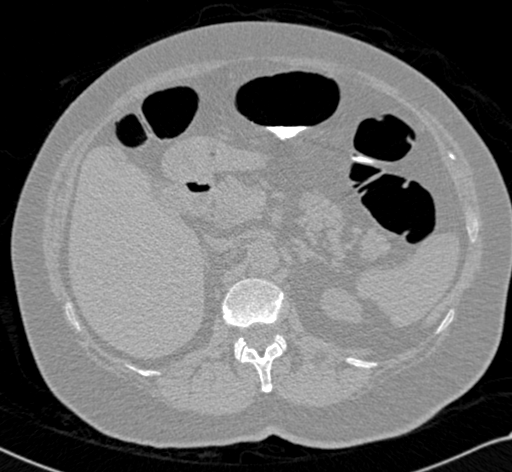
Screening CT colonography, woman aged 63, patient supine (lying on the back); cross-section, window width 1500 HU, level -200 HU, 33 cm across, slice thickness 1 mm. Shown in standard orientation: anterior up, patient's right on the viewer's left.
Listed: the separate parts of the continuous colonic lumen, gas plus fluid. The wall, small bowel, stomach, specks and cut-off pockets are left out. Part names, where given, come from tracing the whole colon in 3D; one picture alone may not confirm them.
Pixels: a box is [left, top, right, bottom], an outline [x, y, x, y, ...], a point [x, y].
The slice lies about 10 cm above the iliac crests. 6 separate pieces of colon lumen.
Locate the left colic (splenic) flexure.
On the patient's left, [350, 164, 379, 181], 1.0 cm wide, gas-filled, no fluid; left colic (splenic) flexure running into the transverse colon, on the patient's left, [354, 115, 414, 160], 2.6 cm wide, gas only; descending colon running into the left colic (splenic) flexure, on the patient's left, outline [383, 175, 402, 178, 404, 181, 400, 186, 403, 189, 413, 181, 429, 194, 433, 204, 434, 224, 431, 231, 421, 239, 410, 242, 407, 239, 409, 229, 397, 233, 384, 227, 363, 203, 362, 197, 368, 189, 359, 190], 2.8 cm wide, gas-filled, no fluid.
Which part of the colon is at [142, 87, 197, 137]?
Right colic (hepatic) flexure, 2.9 cm wide, gas only.
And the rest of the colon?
Right colic (hepatic) flexure, on the patient's right, [117, 115, 145, 146], 1.6 cm wide, no fluid.
Transverse colon, near the midline, [236, 72, 338, 125], 3.5 cm wide, gas-filled; some tagged residue lies along the wall.